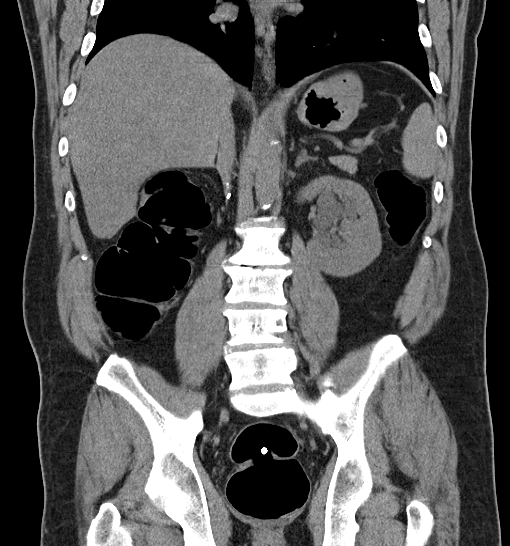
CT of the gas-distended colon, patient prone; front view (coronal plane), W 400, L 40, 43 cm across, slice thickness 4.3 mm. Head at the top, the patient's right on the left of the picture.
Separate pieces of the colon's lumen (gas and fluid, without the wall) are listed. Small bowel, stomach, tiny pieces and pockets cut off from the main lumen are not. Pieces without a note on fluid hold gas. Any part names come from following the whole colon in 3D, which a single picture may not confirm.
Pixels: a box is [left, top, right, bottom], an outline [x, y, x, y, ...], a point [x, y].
The open lumen of the colon shows in 5 places.
1. Stretch from the ascending colon to the cecum, on the patient's right: [97, 224, 194, 300]; 4.4 cm wide.
2. Cecum, on the patient's right: outline [100, 297, 150, 306, 155, 310, 156, 317, 140, 334, 126, 334, 123, 329, 114, 329, 105, 319, 104, 311, 98, 304]; 2.6 cm wide.
3. Hepatic flexure, on the patient's right: outline [176, 172, 183, 176, 179, 182, 186, 182, 200, 191, 197, 199, 203, 198, 203, 202, 191, 211, 206, 206, 208, 221, 205, 225, 197, 227, 171, 225, 164, 215, 149, 223, 139, 215, 139, 211, 152, 197, 163, 193, 170, 185, 166, 183, 151, 188, 150, 182, 160, 175]; 2.9 cm wide.
4. Rectum near the sigmoid colon, near the midline: [227, 425, 308, 517]; 3.8 cm wide; gas, with bright residue at its wall.
5. Descending colon, on the patient's left: outline [383, 173, 400, 176, 422, 192, 423, 216, 407, 238, 397, 240, 391, 233, 394, 227, 387, 219, 390, 211, 381, 200, 379, 194, 381, 186, 376, 184, 376, 179]; 3.1 cm wide.